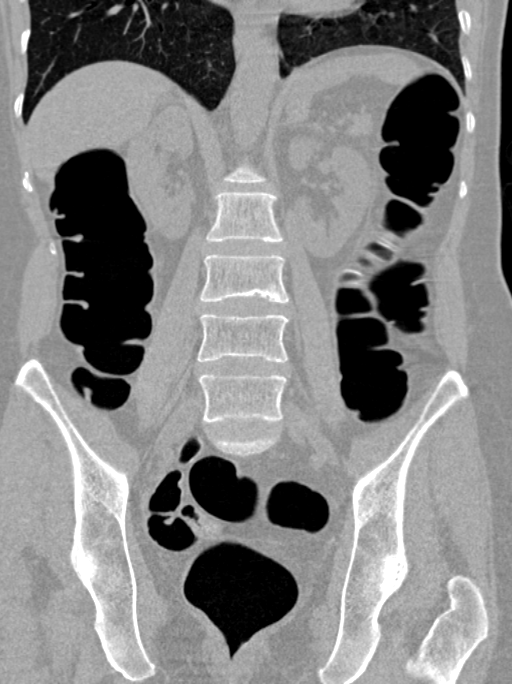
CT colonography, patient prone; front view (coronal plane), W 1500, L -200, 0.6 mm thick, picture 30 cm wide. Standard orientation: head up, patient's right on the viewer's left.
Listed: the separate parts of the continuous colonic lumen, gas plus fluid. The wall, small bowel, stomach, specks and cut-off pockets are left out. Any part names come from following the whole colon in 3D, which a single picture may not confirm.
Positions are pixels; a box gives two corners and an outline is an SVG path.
9 separate pieces of colon lumen.
| Part | Side | Place | Width | Content |
| --- | --- | --- | --- | --- |
| right colic (hepatic) flexure running into the ascending colon | on the patient's right | x1=50 y1=150 x2=152 y2=373 | 4.2 cm | gas only |
| rectum | near the midline | outline M221 543L246 547L276 562L290 573L297 591L292 607L284 615L241 641L231 656L224 633L185 593V582L194 562Z | 4.8 cm | gas-filled, no fluid |
| sigmoid colon near the rectum | near the midline | x1=190 y1=457 x2=256 y2=521 | 2.7 cm | gas-filled, no fluid |
| sigmoid colon | near the midline | x1=268 y1=482 x2=327 y2=530 | 2.5 cm | no fluid |
| descending colon | on the patient's left | x1=337 y1=288 x2=370 y2=314 | 1.4 cm | gas-filled, no fluid |
| descending colon near the sigmoid colon | on the patient's left | x1=337 y1=318 x2=406 y2=420 | 3.4 cm | filled with gas |
| transverse colon | on the patient's left | x1=371 y1=263 x2=427 y2=331 | 2.2 cm | gas only |
| descending colon running into the splenic flexure | on the patient's left | x1=380 y1=75 x2=458 y2=205 | 3.5 cm | filled with gas |
| descending colon | on the patient's left | x1=387 y1=201 x2=420 y2=231 | 1.5 cm | gas-filled, no fluid |